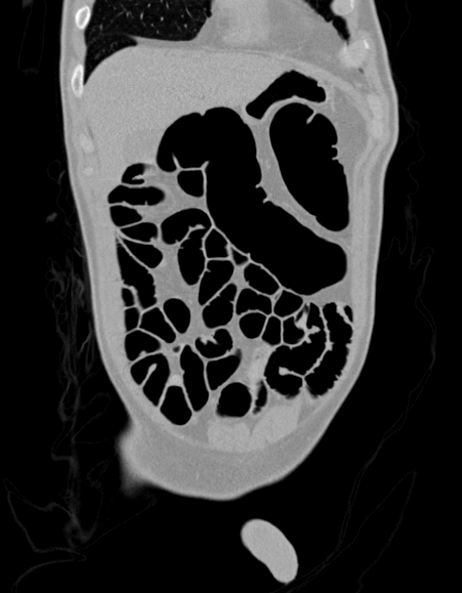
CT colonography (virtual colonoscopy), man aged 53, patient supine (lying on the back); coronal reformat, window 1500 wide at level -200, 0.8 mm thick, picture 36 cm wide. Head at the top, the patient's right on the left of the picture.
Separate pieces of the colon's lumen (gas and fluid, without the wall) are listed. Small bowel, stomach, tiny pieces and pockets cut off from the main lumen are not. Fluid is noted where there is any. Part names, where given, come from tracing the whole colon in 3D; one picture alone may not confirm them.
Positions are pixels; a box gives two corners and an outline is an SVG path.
The open lumen of the colon shows in 4 places.
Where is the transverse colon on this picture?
Transverse colon running into the right colic (hepatic) flexure, across the midline, outline M215 108L233 111L252 135L260 172L254 186L261 187L265 194L262 203L270 202L281 208L318 238L340 247L345 258L341 279L309 294L282 285L274 273L255 261L250 252L238 248L216 225L207 203L209 160L199 166L183 167L172 153L175 168L160 167L157 157L166 130L183 116H204Z, 4.6 cm wide; on the patient's left, x1=270 y1=103 x2=347 y2=229, 4.3 cm wide.
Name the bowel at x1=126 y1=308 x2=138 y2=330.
Cecum, 0.9 cm wide.
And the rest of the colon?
Cecum, on the patient's right, x1=123 y1=289 x2=132 y2=305, 0.7 cm wide.